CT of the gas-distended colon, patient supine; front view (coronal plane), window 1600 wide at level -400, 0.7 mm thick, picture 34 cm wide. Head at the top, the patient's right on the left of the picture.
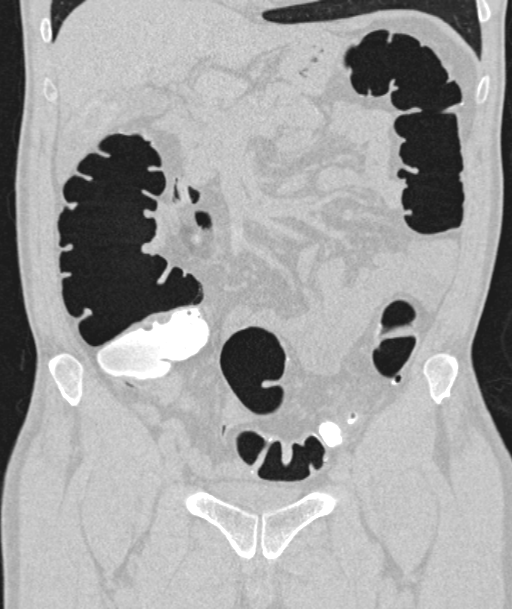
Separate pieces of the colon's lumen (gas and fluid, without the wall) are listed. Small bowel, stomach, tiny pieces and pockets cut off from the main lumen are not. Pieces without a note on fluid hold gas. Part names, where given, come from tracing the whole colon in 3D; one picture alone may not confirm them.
Boxes give (left top right bottom), outlines (x y x y ...) and points (x y), in pixels.
Colon lumen: 8 pieces.
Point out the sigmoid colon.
Near the midline, (221 328 284 412), 3.6 cm wide; near the midline, (238 431 263 464), 1.6 cm wide; on the patient's left, outline (311 436 315 437 323 448 319 467 316 468 310 461 307 465 308 474 301 479 267 479 260 476 259 469 264 464 273 443 279 442 280 462 285 468 292 461 294 443 304 446 306 440), 1.3 cm wide; on the patient's left, (319 422 343 445), 1.1 cm wide, filled with fluid, contrast-tagged, about 1220 HU; on the patient's left, (382 301 414 327), 1.5 cm wide.
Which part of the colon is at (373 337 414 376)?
Sigmoid-descending junction, 1.9 cm wide.
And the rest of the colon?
Stretch from the ascending colon to the cecum, on the patient's right, outline (118 134 148 141 160 165 146 169 164 178 158 195 140 190 155 200 155 209 142 210 155 228 139 250 166 263 155 283 164 284 174 267 198 282 198 303 166 310 199 310 207 328 194 353 168 359 166 373 148 379 118 379 103 370 98 354 133 331 166 322 166 310 148 313 92 345 79 325 93 311 85 306 72 315 63 295 63 279 72 273 61 271 60 257 74 246 60 245 59 220 65 208 72 211 79 204 67 201 65 184 73 176 92 181 79 164 90 153 109 158 100 144), 5.0 cm wide, about 20% fluid, contrast-tagged, about 560 HU, fluid at (98 310 207 379).
Descending colon running into the left colic (splenic) flexure, on the patient's left, outline (376 30 387 32 387 44 396 33 416 39 438 59 445 83 458 87 460 101 440 111 455 117 461 158 463 199 456 227 422 233 405 219 413 211 404 207 408 184 398 172 417 175 419 169 403 162 400 150 407 140 395 121 423 109 393 104 392 93 399 89 395 78 381 95 369 87 357 92 346 63 349 50), 3.6 cm wide.